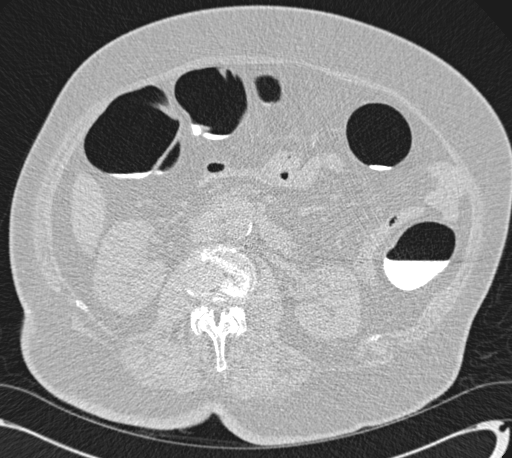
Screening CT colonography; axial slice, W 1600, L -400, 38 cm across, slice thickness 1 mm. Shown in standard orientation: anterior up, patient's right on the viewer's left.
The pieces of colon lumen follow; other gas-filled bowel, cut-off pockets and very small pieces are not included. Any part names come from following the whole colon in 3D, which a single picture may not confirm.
Positions are pixels; a box gives two corners and an outline is an SVG path.
Position: supine (face up), as the fluid layers on the posterior side.
The slice lies about 6 cm above the top of the iliac crests. The open lumen of the colon shows in 6 places.
1. Colon, on the patient's right: x1=85 y1=86 x2=178 y2=177; 5.3 cm wide; a little fluid, tagged bright, near 680 HU, up to 6 mm deep, fluid at x1=112 y1=170 x2=151 y2=177.
2. Colon, on the patient's right: x1=160 y1=144 x2=178 y2=169; 0.6 cm wide; filled with gas.
3. Colon, near the midline: x1=175 y1=68 x2=245 y2=139; 4.0 cm wide; fluid fills about 10%, contrast-tagged, about 820 HU, fluid at x1=192 y1=122 x2=226 y2=139.
4. Colon, on the patient's left: x1=257 y1=77 x2=279 y2=100; 1.5 cm wide; no fluid.
5. Colon, on the patient's left: x1=347 y1=104 x2=410 y2=170; 4.5 cm wide; a little fluid, tagged (1240 HU), up to 5 mm deep, fluid at x1=369 y1=164 x2=390 y2=170.
6. Colon, on the patient's left: x1=385 y1=222 x2=454 y2=289; 3.9 cm wide; about 45% fluid, tagged bright, near 910 HU, up to 24 mm deep, fluid at x1=385 y1=257 x2=447 y2=289.